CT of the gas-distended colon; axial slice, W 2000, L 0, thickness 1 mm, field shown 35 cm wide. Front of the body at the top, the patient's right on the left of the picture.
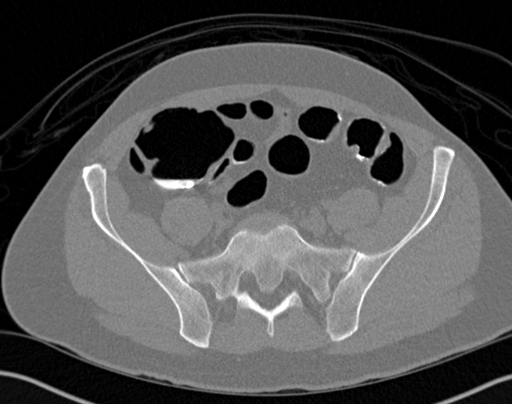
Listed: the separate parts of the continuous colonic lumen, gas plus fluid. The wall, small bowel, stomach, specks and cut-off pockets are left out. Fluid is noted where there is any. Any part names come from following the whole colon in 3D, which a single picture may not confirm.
Boxes give (left top right bottom), outlines (x y x y ...) and points (x y), in pixels.
Position: supine, as the fluid layers on the back side.
Level: about 5 cm below the iliac crests. 7 separate pieces of colon lumen.
Cecum near the ascending colon, on the patient's right, at (130 148 143 171): 0.7 cm wide. Cecum, on the patient's right, at (136 108 233 188): 4.4 cm wide, about 10% fluid, tagged bright, near 980 HU, up to 9 mm deep, fluid at (154 176 200 188). Sigmoid colon, near the midline, at (228 171 265 205): 1.6 cm wide. Sigmoid colon, on the patient's left, at (269 135 308 173): 2.5 cm wide. Sigmoid colon, on the patient's left, at (299 107 337 138): 2.1 cm wide, gas-filled; some tagged residue lies along the wall. Sigmoid-descending junction, on the patient's left, at (348 119 382 156): 1.9 cm wide, gas, with bright residue at its wall. Sigmoid-descending junction, on the patient's left, at outline (391 133 393 133 401 143 402 167 401 172 396 179 390 182 384 181 383 184 381 184 378 183 377 179 372 175 371 169 374 162 391 146): 1.9 cm wide, almost all gas.